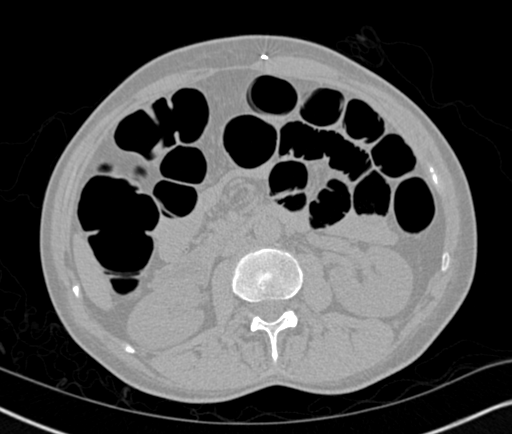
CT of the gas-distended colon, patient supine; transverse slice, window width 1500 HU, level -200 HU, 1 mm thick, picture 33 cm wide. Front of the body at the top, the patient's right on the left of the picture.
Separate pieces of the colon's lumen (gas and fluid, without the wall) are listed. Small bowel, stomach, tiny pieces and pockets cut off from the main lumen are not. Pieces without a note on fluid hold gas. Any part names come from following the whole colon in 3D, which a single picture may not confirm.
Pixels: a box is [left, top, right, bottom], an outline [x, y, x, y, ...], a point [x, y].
The slice lies about 8 cm above the iliac crests. The open lumen of the colon shows in 5 places.
| Part | Side | Place | Width |
| --- | --- | --- | --- |
| colon | on the patient's right | [78, 176, 158, 273] | 3.4 cm |
| colon | on the patient's right | [111, 279, 137, 293] | 0.9 cm |
| colon | on the patient's right | outline [181, 89, 198, 91, 206, 102, 206, 123, 196, 139, 182, 141, 179, 131, 175, 130, 172, 134, 174, 143, 164, 145, 161, 137, 150, 149, 150, 158, 117, 144, 115, 132, 123, 119, 141, 110, 158, 125, 153, 104, 163, 98, 172, 110, 172, 97] | 2.4 cm |
| colon | near the midline | [224, 115, 275, 167] | 3.1 cm |
| colon | on the patient's left | [395, 178, 433, 232] | 2.5 cm |
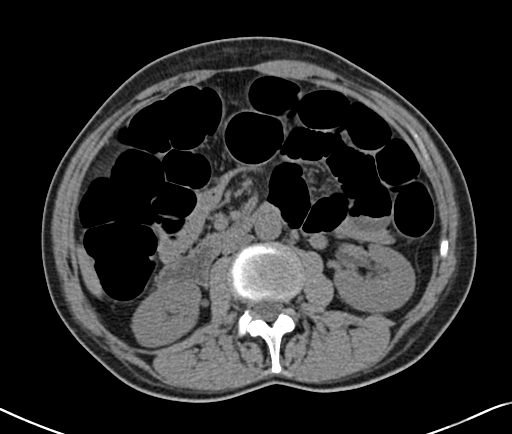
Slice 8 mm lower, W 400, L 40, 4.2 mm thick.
Colon lumen: 5 pieces.
| Part | Side | Place | Width |
| --- | --- | --- | --- |
| colon | on the patient's right | [81, 182, 155, 298] | 3.3 cm |
| colon | on the patient's right | [114, 151, 162, 198] | 2.7 cm |
| colon | on the patient's right | [131, 87, 220, 150] | 3.2 cm |
| colon | near the midline | [226, 113, 281, 162] | 3.0 cm |
| colon | on the patient's left | [395, 185, 431, 234] | 2.3 cm |
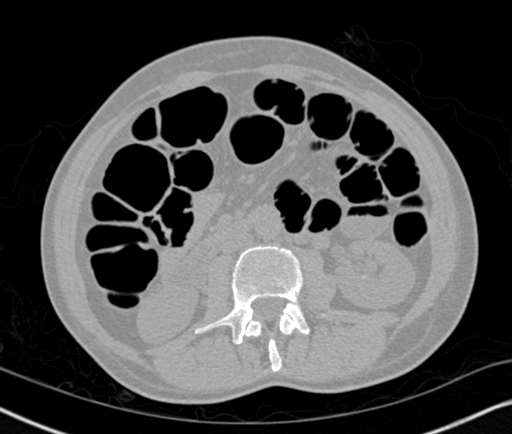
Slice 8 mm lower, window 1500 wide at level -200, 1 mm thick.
Colon lumen: 9 pieces.
| Part | Side | Place | Width |
| --- | --- | --- | --- |
| colon | on the patient's right | [86, 226, 157, 292] | 2.8 cm |
| colon | on the patient's right | outline [97, 193, 102, 193, 110, 197, 134, 213, 136, 218, 134, 220, 100, 220, 96, 218, 92, 201] | 1.5 cm |
| colon | on the patient's right | [103, 144, 169, 211] | 3.7 cm |
| colon | on the patient's right | [108, 294, 137, 307] | 0.8 cm |
| colon | on the patient's right | [133, 108, 155, 139] | 1.4 cm |
| colon | on the patient's right | [160, 87, 226, 146] | 3.1 cm |
| colon | near the midline | [230, 116, 283, 163] | 2.9 cm |
| colon | on the patient's left | [394, 213, 425, 245] | 1.9 cm |
| colon | on the patient's left | [402, 196, 421, 205] | 0.5 cm |